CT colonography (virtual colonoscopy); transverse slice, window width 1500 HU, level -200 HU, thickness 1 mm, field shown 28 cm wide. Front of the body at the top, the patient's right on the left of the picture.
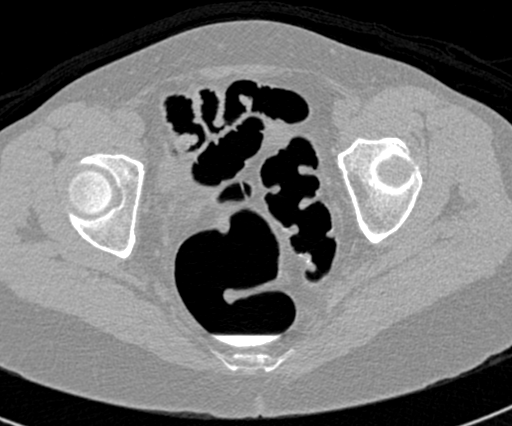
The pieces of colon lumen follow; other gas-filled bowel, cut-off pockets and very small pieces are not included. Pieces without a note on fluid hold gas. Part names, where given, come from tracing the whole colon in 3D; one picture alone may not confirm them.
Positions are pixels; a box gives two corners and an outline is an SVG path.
The fluid lies against the back wall of the bowel, so the patient is supine (face up).
The slice lies about 11 cm below the iliac crests. Colon lumen: 2 pieces.
1. Rectum near the sigmoid colon, near the midline: outline M244 210L260 217L273 235L278 253L276 274L252 286L226 287L222 298L232 305L263 293H282L291 300L294 316L278 338L236 346L212 337L196 319L178 290L175 271L177 254L186 240L206 231L226 235L231 217Z; 3.4 cm wide; about 5% fluid, contrast-tagged, about 960 HU, up to 8 mm deep, fluid at x1=211 y1=332 x2=282 y2=346.
2. Sigmoid colon, near the midline: outline M295 138L309 143L317 162L315 168L300 163L297 173L313 176L318 181L314 194L303 196L297 207L301 211L316 202L322 204L330 221L324 235L335 244L328 269L313 279L306 273L312 274L318 269L311 253L298 251L291 243V237L300 230L298 225L294 222L285 226L270 211L265 198L268 193L276 195L281 186L278 182L266 186L261 175L266 160L285 150Z; 1.7 cm wide.